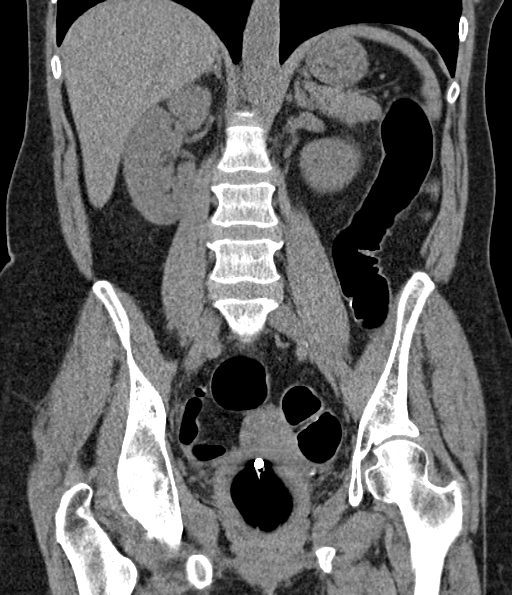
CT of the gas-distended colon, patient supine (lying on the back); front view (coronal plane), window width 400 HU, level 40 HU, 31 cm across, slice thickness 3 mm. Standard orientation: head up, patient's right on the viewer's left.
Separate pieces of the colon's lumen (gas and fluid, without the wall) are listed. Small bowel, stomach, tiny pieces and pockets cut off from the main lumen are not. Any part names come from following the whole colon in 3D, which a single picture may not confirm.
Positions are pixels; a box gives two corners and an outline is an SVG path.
5 separate pieces of colon lumen.
Rectosigmoid region, near the midline, at x1=213 y1=361 x2=264 y2=407: 2.8 cm wide, gas-filled, no fluid. Rectum, near the midline, at outline M252 462L258 484L260 486L263 482L261 475L267 473L270 478L274 479L283 496L284 501L281 502L275 522L263 524L259 520L247 518L235 501L233 493L235 482L240 475L251 468Z: 2.2 cm wide, gas, with bright residue at its wall. Sigmoid colon, on the patient's left, at x1=284 y1=387 x2=318 y2=422: 1.8 cm wide, gas-filled, no fluid. Sigmoid colon, on the patient's left, at x1=299 y1=414 x2=339 y2=460: 2.0 cm wide, filled with gas. Descending colon near the sigmoid colon, on the patient's left, at outline M405 102L416 106L427 123L430 158L416 191L390 215L377 246L355 248L360 255L375 260L369 267L376 269L374 274L382 278L386 289L382 317L369 322L364 316H356L355 297L344 292L335 247L364 208L389 155L383 123L396 106Z: 2.9 cm wide, gas only.